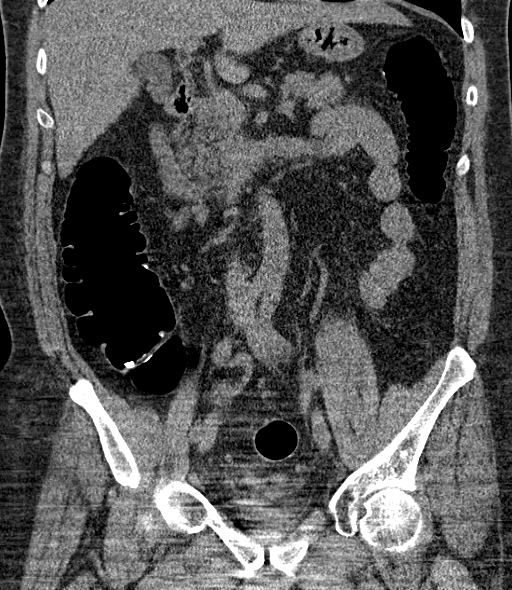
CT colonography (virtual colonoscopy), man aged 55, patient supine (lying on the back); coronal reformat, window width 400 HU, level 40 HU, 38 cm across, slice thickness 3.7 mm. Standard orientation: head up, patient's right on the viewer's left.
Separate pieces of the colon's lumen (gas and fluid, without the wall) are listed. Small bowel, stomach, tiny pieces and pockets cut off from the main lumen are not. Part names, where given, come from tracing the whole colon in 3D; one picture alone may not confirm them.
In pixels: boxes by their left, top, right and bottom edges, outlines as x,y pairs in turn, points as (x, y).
4 separate pieces of colon lumen.
| Part | Side | Place | Width | Content |
| --- | --- | --- | --- | --- |
| ascending colon near the cecum | on the patient's right | outline (97,159,112,161,127,179,130,202,122,200,128,207,116,213,135,216,127,226,138,225,143,246,133,255,145,257,137,264,157,280,174,323,157,330,146,351,118,367,106,341,91,342,82,333,81,320,92,318,94,310,76,314,66,298,69,285,85,281,64,275,66,267,78,268,64,256,76,248,63,242,69,198,82,168) | 5.2 cm | gas only |
| cecum | on the patient's right | outline (172,338,180,343,183,352,183,366,173,385,164,392,149,391,146,387,138,385,135,380,136,370) | 2.6 cm | almost all gas |
| upper rectum or lowest sigmoid colon | near the midline | (l=256, t=422, r=295, b=457) | 2.5 cm | no fluid |
| descending colon running into the splenic flexure | on the patient's left | outline (419,39,436,54,454,102,452,134,448,146,439,150,445,154,444,167,437,175,443,181,443,189,435,201,424,200,411,185,411,125,403,109,404,100,389,85,385,69,396,47) | 3.9 cm | no fluid |